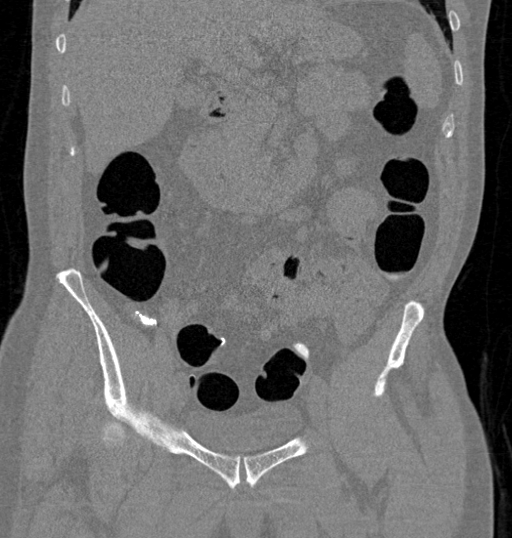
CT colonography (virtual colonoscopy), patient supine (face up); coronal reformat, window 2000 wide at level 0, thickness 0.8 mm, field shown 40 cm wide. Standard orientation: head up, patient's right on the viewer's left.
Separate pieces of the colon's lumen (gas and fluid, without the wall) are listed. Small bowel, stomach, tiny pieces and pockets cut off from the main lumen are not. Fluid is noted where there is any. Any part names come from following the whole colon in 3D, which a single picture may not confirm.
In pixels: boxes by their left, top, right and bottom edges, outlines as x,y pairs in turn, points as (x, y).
The open lumen of the colon shows in 10 places.
Ascending colon near the hepatic flexure, on the patient's right, at outline (140,220,152,224,154,236,140,238,128,235,123,241,142,251,150,245,155,246,164,258,163,275,158,287,150,297,142,300,133,299,102,277,108,269,108,256,97,266,93,257,93,246,99,238,117,235,115,230,108,230,109,225): 3.7 cm wide. Hepatic flexure, on the patient's right, at (l=97, t=152, r=159, b=215): 4.2 cm wide. Sigmoid colon, on the patient's right, at (l=177, t=325, r=220, b=366): 2.6 cm wide, gas, with bright residue at its wall. Sigmoid colon, on the patient's right, at (l=198, t=373, r=238, b=410): 2.8 cm wide. Sigmoid colon, near the midline, at outline (284,348,292,351,304,362,304,370,301,374,293,371,298,384,290,397,278,400,264,399,257,393,256,380,259,376,263,379,267,377,264,366,275,357,278,351): 2.4 cm wide. Sigmoid colon, on the patient's left, at (l=293, t=343, r=309, b=358): 0.9 cm wide, fluid-filled, almost no gas, tagged (760 HU). Descending colon, on the patient's left, at (l=374, t=78, r=416, b=133): 2.8 cm wide. Junction of the sigmoid and descending colon, on the patient's left, at (l=375, t=215, r=423, b=271): 3.5 cm wide. Descending colon, on the patient's left, at (l=381, t=159, r=427, b=202): 2.9 cm wide. Descending colon, on the patient's left, at (l=389, t=201, r=413, b=211): 0.7 cm wide.